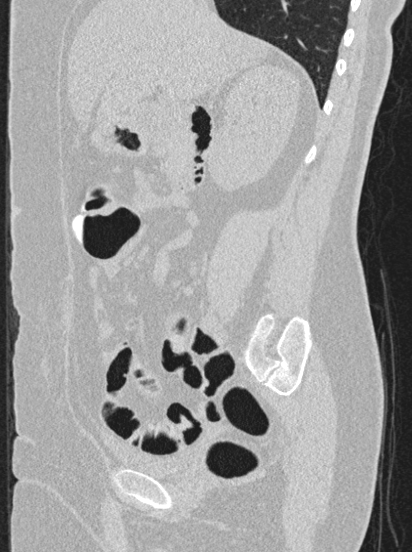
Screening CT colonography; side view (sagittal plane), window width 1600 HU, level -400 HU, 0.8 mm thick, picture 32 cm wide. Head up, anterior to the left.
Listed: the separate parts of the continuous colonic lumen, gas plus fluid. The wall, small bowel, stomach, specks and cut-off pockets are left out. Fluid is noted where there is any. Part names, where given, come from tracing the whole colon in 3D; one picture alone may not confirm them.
Boxes give (left top right bottom), outlines (x y x y ...) and points (x y), in pixels.
The fluid lies against the front wall of the bowel, so the patient is prone.
The plane lies 4 cm right of the midline. 3 separate pieces of colon lumen.
1. Transverse colon: outline (97 190 104 202 99 207 85 209 87 217 109 216 124 208 139 221 133 234 114 254 105 258 91 254 84 243 79 241 72 226 73 220 86 208 86 204 99 197 95 194); 3.2 cm wide; 10% of it is fluid, tagged bright, near 580 HU, up to 13 mm deep, fluid at (72 209 87 241).
2. Rectum: (207 442 256 477); 2.7 cm wide.
3. Sigmoid colon near the rectum: (223 388 267 434); 2.5 cm wide.